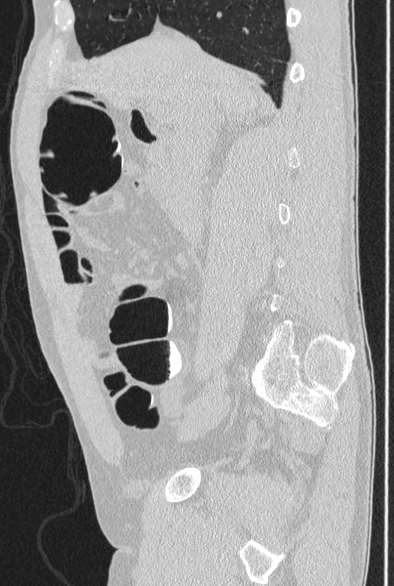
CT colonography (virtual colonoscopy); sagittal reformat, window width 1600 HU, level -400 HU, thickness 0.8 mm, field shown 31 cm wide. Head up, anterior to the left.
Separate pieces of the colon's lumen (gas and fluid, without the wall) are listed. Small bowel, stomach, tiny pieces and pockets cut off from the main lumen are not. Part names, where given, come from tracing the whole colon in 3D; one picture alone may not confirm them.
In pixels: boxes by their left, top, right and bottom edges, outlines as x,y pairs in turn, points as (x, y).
Position: supine (lying on the back), as the fluid layers on the back side.
The plane lies 4 cm right of the midline. The open lumen of the colon shows in 6 places.
Colonic loop at (l=40, t=98, r=120, b=204): 4.8 cm wide, gas, with bright residue at its wall. Colonic loop at outline (117,373,123,374,125,384,111,395,110,393,112,389,108,388,104,381,104,378): 1.2 cm wide, gas-filled, no fluid. Colonic loop at (l=110, t=298, r=171, b=343): 3.1 cm wide, about 5% fluid, tagged (530 HU), up to 4 mm deep, fluid at (l=167, t=307, r=171, b=331). Colonic loop at (l=116, t=386, r=158, b=427): 2.5 cm wide, gas-filled, no fluid. Colonic loop at (l=117, t=341, r=180, b=383): 3.2 cm wide, about 20% fluid, tagged (770 HU), up to 12 mm deep, fluid at (l=166, t=341, r=180, b=378). Colonic loop at (l=120, t=285, r=144, b=299): 0.9 cm wide, gas only.